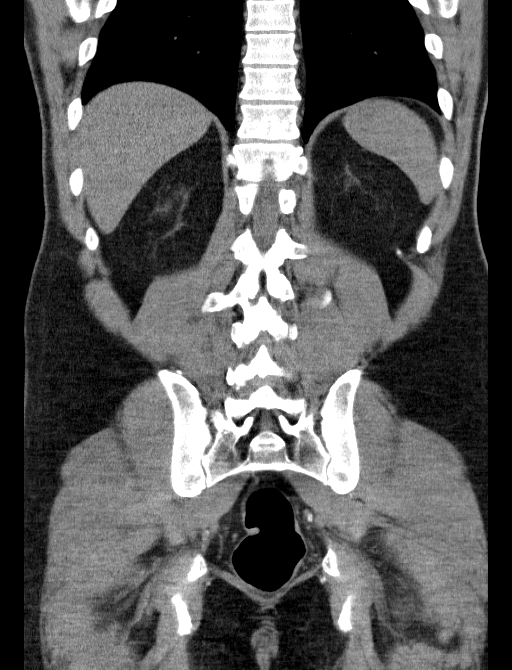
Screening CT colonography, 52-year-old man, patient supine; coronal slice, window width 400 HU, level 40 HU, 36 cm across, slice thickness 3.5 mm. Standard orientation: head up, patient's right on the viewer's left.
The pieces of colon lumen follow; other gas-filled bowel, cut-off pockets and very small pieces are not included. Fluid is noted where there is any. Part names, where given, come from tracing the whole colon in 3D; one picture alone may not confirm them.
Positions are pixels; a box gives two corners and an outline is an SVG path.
One piece of colon lumen.
Rectum, near the midline, at outline M268 491L277 493L289 506L292 531L303 547L284 585L271 593L251 588L248 581L240 577L234 563L235 553L243 542L251 534L259 536L262 530L258 524L248 527L249 504L259 493Z: 3.7 cm wide, almost all gas.